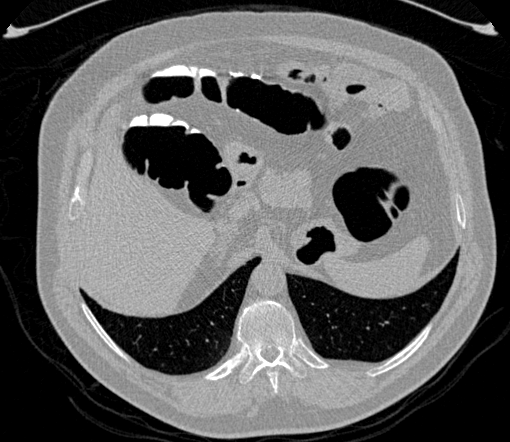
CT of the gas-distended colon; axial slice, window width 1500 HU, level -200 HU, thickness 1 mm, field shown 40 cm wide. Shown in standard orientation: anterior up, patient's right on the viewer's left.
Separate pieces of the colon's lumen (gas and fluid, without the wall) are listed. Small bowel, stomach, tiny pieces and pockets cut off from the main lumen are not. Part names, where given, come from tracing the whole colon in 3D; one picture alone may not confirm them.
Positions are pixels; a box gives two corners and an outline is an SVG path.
The fluid lies against the anterior wall of the bowel, so the patient is prone (face down).
Level: about 17 cm above the iliac crests. Colon lumen: 6 pieces.
Hepatic flexure running into the ascending colon, on the patient's right, at outline M152 114H165L184 122L216 149L221 160L214 167L225 168L231 181L223 194L205 195L212 201L208 211L191 199L187 179L179 188L166 187L159 183V176L154 179L149 175L147 157L142 173L127 159L123 147L127 126L137 116Z: 4.5 cm wide, about 10% fluid, tagged (990 HU), fluid at outline M152 114H165L171 116L175 121L184 122L192 129L198 130L199 133L187 134L186 128L179 125L165 127L133 126L128 129L127 126L133 118L143 115L150 116Z. Transverse colon, on the patient's right, at x1=144 y1=65 x2=196 y2=102: 2.3 cm wide, about 30% fluid, tagged bright, near 860 HU, up to 11 mm deep, fluid at x1=153 y1=65 x2=196 y2=78. Transverse colon, on the patient's right, at x1=199 y1=68 x2=220 y2=101: 1.2 cm wide, fluid fills about 25%, tagged (830 HU), up to 9 mm deep, fluid at x1=199 y1=68 x2=215 y2=78. Transverse colon, near the midline, at outline M232 73L258 75L259 81L267 86L278 85L291 94L298 93L310 98L323 116L322 125L313 128L309 120L302 132L287 134L238 107L230 106L227 91L234 80Z: 3.1 cm wide, about 5% fluid, tagged bright, near 750 HU, up to 6 mm deep, fluid at x1=232 y1=73 x2=260 y2=80. Descending colon near the left colic (splenic) flexure, on the patient's left, at x1=333 y1=168 x2=394 y2=241: 3.4 cm wide, gas only. Left colic (splenic) flexure, on the patient's left, at x1=394 y1=187 x2=408 y2=209: 1.1 cm wide, gas-filled, no fluid.